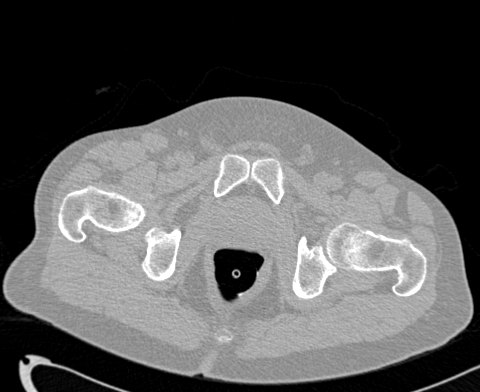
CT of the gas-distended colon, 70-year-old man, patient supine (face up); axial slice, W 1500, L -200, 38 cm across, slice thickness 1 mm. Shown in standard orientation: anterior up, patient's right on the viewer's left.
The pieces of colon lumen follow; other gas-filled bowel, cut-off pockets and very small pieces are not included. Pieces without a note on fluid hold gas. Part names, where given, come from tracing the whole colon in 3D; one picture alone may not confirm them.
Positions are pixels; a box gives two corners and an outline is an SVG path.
Level: about 16 cm below the top of the iliac crests. Colon lumen: one piece.
1. Rectum, near the midline: x1=214 y1=249 x2=263 y2=299; 3.1 cm wide.